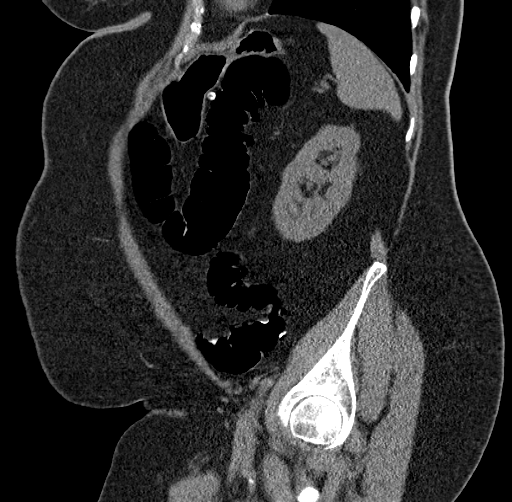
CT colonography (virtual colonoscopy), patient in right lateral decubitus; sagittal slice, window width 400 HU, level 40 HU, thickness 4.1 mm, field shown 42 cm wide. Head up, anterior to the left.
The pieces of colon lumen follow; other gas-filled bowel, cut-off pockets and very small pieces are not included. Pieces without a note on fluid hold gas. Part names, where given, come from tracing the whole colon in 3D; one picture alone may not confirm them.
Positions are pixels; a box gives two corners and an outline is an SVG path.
The plane lies 8 cm left of the midline. Colon lumen: 5 pieces.
Transverse colon at x1=130 y1=126 x2=170 y2=203: 2.2 cm wide. Transverse colon at x1=144 y1=198 x2=172 y2=220: 1.6 cm wide. Splenic flexure running into the transverse colon at outline M250 58L280 66L285 95L270 102L262 86L259 105L248 89L257 118L240 107L245 121L236 131L252 140H239L246 160L237 169L248 176L243 201L214 245L199 252L183 249L166 233V221L178 214L185 238L184 205L189 197L204 202L193 195L192 182L199 170L214 171L201 164L211 153L205 146L215 134L214 103L232 66Z: 3.5 cm wide. Sigmoid colon at outline M272 316L280 320L279 329L275 331L276 336L270 348L262 350L259 345L254 346L259 356L256 362L243 371L234 373L215 366L207 353L209 345L214 349L218 341L223 340L227 347L232 349L234 343L230 338L235 330L243 329L245 326L243 324L250 327L258 322L267 326Z: 2.0 cm wide, gas-filled; some tagged residue lies along the wall. Sigmoid-descending junction at outline M219 253L222 257L227 256L232 261L229 267L236 269L238 274H242L243 269H246L243 275L228 285L229 288L236 287L243 290L262 288L267 290L271 298L265 300L260 307L251 302L247 307L243 308L239 300L233 304H229V300L219 302L218 295L211 292V283L209 281L213 263L221 257L218 255Z: 1.9 cm wide.